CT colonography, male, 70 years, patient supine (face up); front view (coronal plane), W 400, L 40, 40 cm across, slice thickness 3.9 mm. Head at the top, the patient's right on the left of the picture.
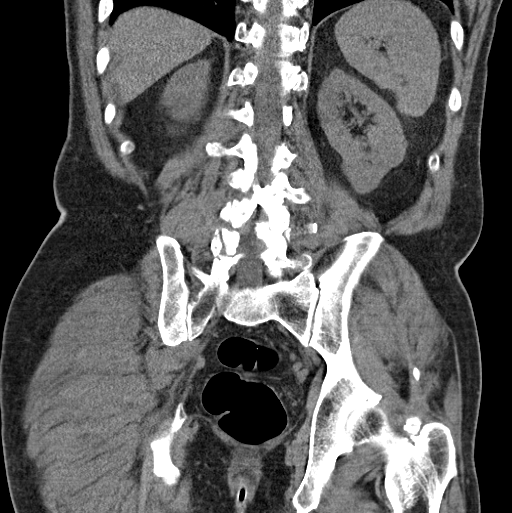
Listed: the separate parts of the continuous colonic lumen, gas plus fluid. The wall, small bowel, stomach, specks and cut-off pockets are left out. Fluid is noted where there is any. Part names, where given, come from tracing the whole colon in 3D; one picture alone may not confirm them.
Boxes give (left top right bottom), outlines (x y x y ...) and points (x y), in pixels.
Colon lumen: 3 pieces.
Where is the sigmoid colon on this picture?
Sigmoid colon near the rectum, near the midline, (219 338 255 367), 1.9 cm wide; near the midline, (259 351 273 366), 1.1 cm wide.
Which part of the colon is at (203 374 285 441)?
Rectum, 3.9 cm wide.